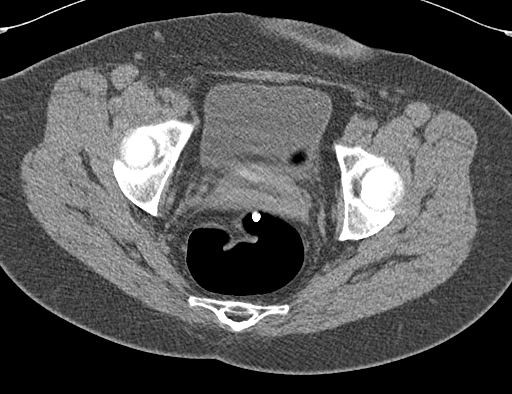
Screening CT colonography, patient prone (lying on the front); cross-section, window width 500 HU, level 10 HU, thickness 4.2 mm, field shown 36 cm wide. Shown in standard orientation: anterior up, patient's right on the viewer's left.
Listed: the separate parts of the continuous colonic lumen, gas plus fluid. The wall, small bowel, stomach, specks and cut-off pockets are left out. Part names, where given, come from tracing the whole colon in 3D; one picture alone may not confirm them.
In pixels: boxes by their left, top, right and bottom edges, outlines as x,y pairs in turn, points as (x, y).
Level: about 12 cm below the top of the iliac crests. Colon lumen: one piece.
1. Rectum near the sigmoid colon, across the midline: (l=187, t=214, r=302, b=294); 3.5 cm wide; gas-filled; some tagged residue lies along the wall.
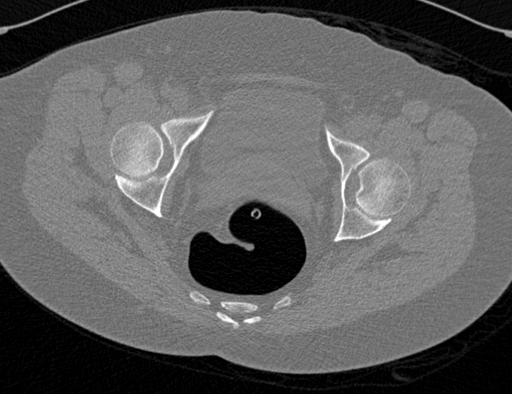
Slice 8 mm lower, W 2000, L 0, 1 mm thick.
One piece of colon lumen.
1. Rectum near the sigmoid colon, across the midline: (l=189, t=203, r=305, b=294); 3.6 cm wide; gas only.
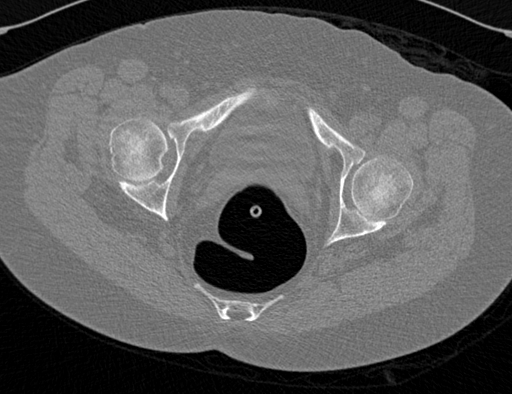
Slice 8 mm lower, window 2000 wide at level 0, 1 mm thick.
Colon lumen: one piece.
1. Rectum near the sigmoid colon, across the midline: (l=194, t=187, r=305, b=292); 4.4 cm wide; filled with gas.